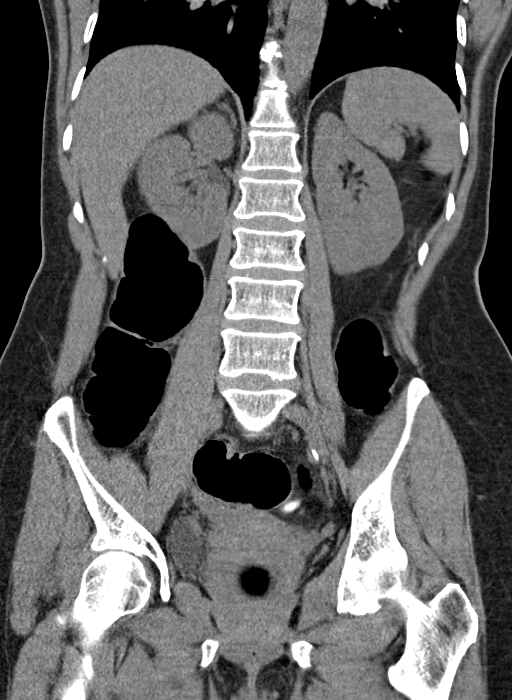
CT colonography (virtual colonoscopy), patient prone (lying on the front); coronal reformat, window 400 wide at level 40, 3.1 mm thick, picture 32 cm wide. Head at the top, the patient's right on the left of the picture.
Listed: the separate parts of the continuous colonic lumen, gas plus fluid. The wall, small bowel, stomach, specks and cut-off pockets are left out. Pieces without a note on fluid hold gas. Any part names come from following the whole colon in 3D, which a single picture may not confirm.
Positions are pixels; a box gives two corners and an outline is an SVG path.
4 separate pieces of colon lumen.
1. Ascending colon near the cecum, on the patient's right: x1=85 y1=330 x2=167 y2=442; 3.9 cm wide.
2. Hepatic flexure running into the ascending colon, on the patient's right: x1=112 y1=216 x2=200 y2=339; 4.2 cm wide.
3. Sigmoid colon, near the midline: outline M212 441L223 445V458L227 463L236 456L240 462L249 454L276 459L287 479L285 496L270 506H258L249 499L224 498L201 487L194 469L195 459L200 450Z; 3.0 cm wide.
4. Descending colon near the sigmoid colon, on the patient's left: x1=337 y1=322 x2=394 y2=409; 3.1 cm wide.